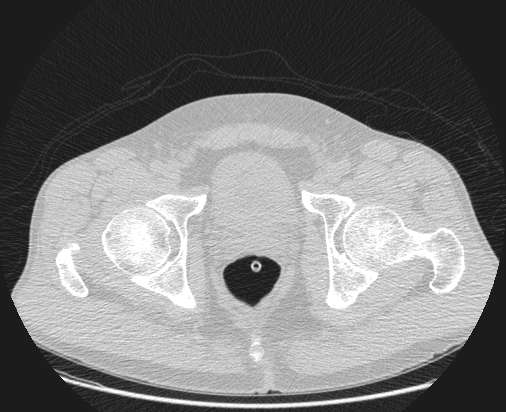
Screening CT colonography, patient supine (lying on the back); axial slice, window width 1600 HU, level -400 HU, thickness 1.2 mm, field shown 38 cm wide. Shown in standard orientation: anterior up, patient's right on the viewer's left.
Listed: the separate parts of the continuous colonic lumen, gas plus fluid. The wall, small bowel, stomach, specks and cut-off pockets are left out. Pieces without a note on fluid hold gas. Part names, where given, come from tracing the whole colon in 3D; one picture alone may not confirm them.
Boxes give (left top right bottom), outlines (x y x y ...) and points (x y), in pixels.
The slice lies about 16 cm below the top of the iliac crests. The open lumen of the colon shows in one place.
Rectum, near the midline, at (224 256 279 304): 3.2 cm wide.